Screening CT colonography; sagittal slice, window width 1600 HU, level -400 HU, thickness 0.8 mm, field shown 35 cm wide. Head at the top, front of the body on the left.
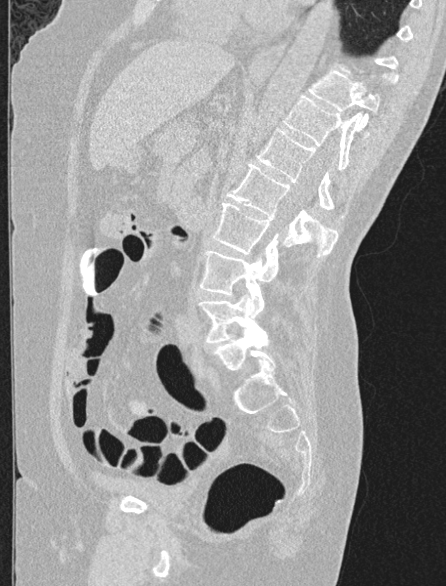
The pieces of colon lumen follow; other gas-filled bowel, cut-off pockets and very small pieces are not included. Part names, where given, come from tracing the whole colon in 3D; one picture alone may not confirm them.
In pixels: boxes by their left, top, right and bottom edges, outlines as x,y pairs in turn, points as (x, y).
Patient prone (face down): fluid settles along the front wall.
The plane lies 2 cm right of the midline. The open lumen of the colon shows in 3 places.
1. Loop of colon: (l=80, t=248, r=123, b=294); 2.8 cm wide; fluid fills about 45%, tagged (640 HU), up to 16 mm deep, fluid at (l=80, t=248, r=99, b=294).
2. Loop of colon: outline (170,344,178,349,181,362,192,377,193,387,204,401,202,409,190,408,178,401,169,393,159,376,157,370,158,354,164,346); 2.2 cm wide; no fluid.
3. Rectum: (l=205, t=464, r=284, b=532); 4.3 cm wide; gas only.